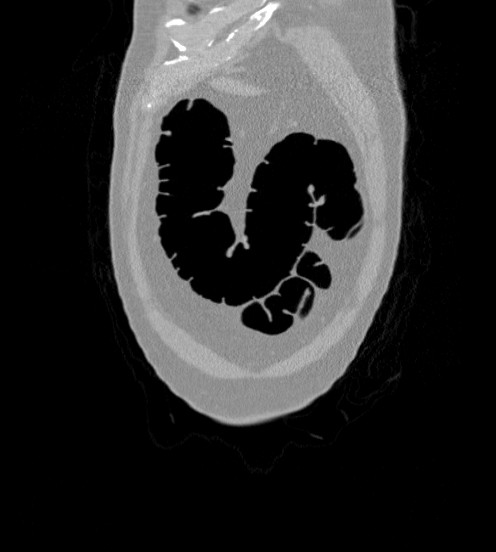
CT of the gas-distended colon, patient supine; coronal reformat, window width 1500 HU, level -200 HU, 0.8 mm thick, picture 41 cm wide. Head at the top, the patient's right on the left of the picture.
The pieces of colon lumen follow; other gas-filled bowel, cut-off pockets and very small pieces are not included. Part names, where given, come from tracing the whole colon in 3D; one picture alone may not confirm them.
Pixels: a box is [left, top, right, bottom], an outline [x, y, x, y, ...], a point [x, y].
Colon lumen: one piece.
1. Transverse colon running into the right colic (hepatic) flexure, across the midline: outline [200, 98, 226, 119, 229, 135, 223, 139, 231, 144, 221, 146, 230, 148, 234, 162, 230, 177, 216, 187, 223, 193, 219, 203, 191, 217, 227, 216, 234, 235, 227, 258, 239, 243, 250, 248, 246, 215, 253, 209, 247, 201, 257, 191, 256, 169, 268, 164, 267, 154, 291, 134, 311, 135, 313, 145, 328, 140, 344, 148, 362, 212, 341, 239, 333, 239, 328, 231, 334, 227, 316, 222, 326, 195, 316, 200, 310, 183, 312, 220, 303, 223, 311, 231, 289, 274, 263, 296, 253, 294, 236, 305, 195, 291, 194, 277, 178, 274, 180, 267, 172, 262, 177, 253, 168, 256, 159, 234, 167, 215, 158, 214, 157, 197, 171, 195, 159, 190, 169, 180, 159, 178, 160, 170, 170, 164, 159, 166, 156, 147, 161, 135, 172, 134, 162, 129, 163, 120, 180, 101, 187, 100, 189, 111]; 4.7 cm wide; gas-filled, no fluid.